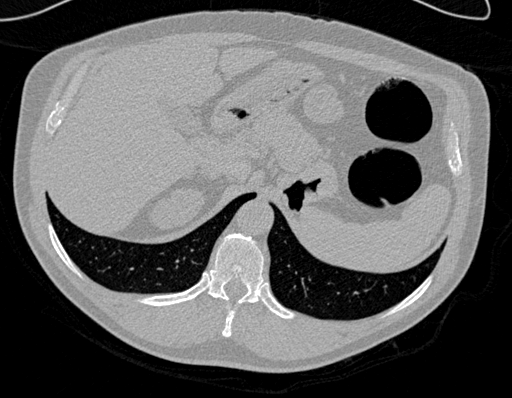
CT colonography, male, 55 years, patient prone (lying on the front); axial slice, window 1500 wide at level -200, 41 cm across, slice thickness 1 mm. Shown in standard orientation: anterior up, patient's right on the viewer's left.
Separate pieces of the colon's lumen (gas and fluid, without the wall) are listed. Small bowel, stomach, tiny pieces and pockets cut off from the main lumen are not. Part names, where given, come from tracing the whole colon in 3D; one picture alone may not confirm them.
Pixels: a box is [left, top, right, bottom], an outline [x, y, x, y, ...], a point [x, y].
Level: about 16 cm above the top of the iliac crests. Colon lumen: 2 pieces.
1. Descending colon near the left colic (splenic) flexure, on the patient's left: [348, 149, 420, 206]; 4.0 cm wide; gas-filled, no fluid.
2. Transverse colon near the left colic (splenic) flexure, on the patient's left: [366, 77, 431, 141]; 4.6 cm wide; a trace of fluid.